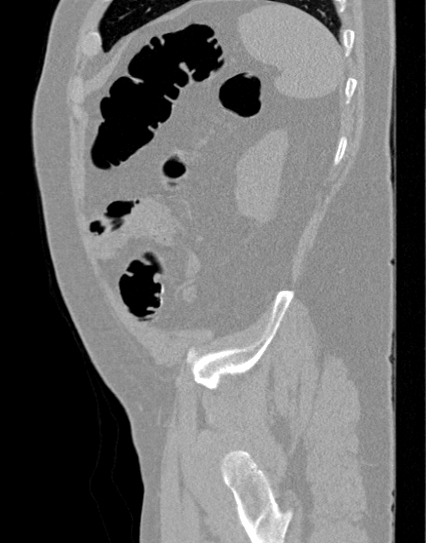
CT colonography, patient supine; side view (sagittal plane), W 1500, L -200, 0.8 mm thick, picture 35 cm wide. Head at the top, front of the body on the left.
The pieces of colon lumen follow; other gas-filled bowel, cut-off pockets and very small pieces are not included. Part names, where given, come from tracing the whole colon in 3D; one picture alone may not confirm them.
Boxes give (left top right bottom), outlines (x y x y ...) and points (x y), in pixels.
The plane lies 11 cm left of the midline. Colon lumen: 4 pieces.
Splenic flexure running into the transverse colon at outline (191 24 205 25 213 31 206 41 216 40 212 46 215 50 220 48 216 60 221 64 196 80 196 69 190 70 184 60 180 61 177 65 187 81 183 86 172 84 178 90 175 98 162 96 171 103 170 112 164 121 156 122 155 128 149 124 146 127 152 137 117 165 109 162 106 168 97 166 92 148 105 121 102 99 111 96 111 87 121 77 137 85 144 82 133 76 128 67 145 46 154 48 150 42 153 37 163 46 163 35): 3.9 cm wide, gas-filled, no fluid. Descending colon near the sigmoid colon at outline (146 255 151 255 152 260 158 267 158 270 152 275 152 281 160 286 159 291 153 293 159 303 158 306 148 305 145 308 147 311 153 312 138 316 131 312 129 306 125 303 120 289 120 280 124 274 128 277 134 275 133 272 127 269 134 260 145 266 152 265 152 261): 2.6 cm wide, gas, with bright residue at its wall. Descending colon at (164 160 184 176): 1.4 cm wide, gas only. Descending colon at (219 73 259 116): 2.9 cm wide, no fluid.